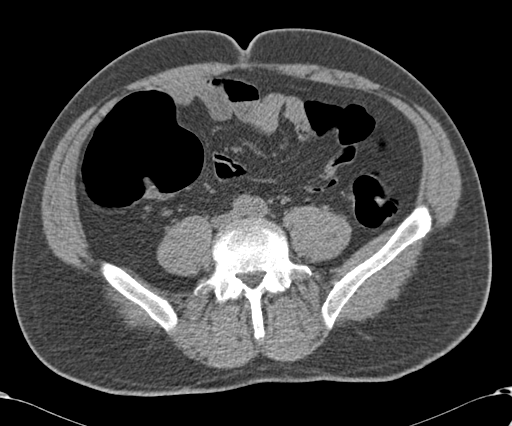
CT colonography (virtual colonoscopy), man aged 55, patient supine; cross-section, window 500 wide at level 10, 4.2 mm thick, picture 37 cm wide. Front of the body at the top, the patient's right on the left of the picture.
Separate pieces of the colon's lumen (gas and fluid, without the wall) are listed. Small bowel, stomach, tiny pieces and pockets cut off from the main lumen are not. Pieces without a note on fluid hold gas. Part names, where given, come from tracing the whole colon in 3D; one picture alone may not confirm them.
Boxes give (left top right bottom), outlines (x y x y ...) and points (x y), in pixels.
Level: about 2 cm below the top of the iliac crests. The open lumen of the colon shows in 3 places.
1. Cecum, on the patient's right: (83 91 202 205); 5.2 cm wide.
2. Junction of the sigmoid and descending colon, on the patient's left: (354 177 377 197); 1.4 cm wide.
3. Junction of the sigmoid and descending colon, on the patient's left: outline (360 200 373 201 375 206 381 212 383 212 386 209 386 206 390 203 395 208 393 209 391 207 389 209 389 214 387 212 379 223 375 225 366 225 359 220 356 211 356 204); 1.5 cm wide.
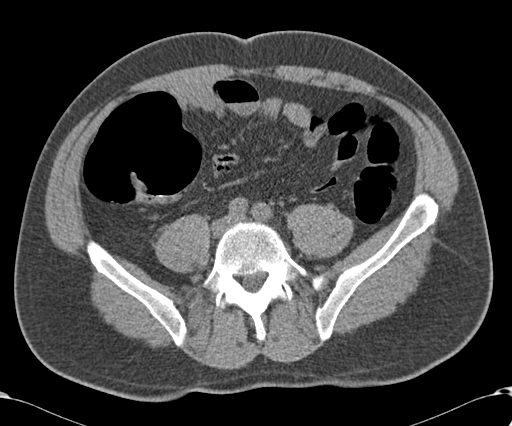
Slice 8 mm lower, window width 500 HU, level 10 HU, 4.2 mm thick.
3 separate pieces of colon lumen.
1. Cecum, on the patient's right: (85 93 199 201); 5.2 cm wide.
2. Junction of the sigmoid and descending colon, on the patient's left: (355 168 394 221); 2.1 cm wide.
3. Sigmoid colon, on the patient's left: (369 124 396 162); 1.9 cm wide.
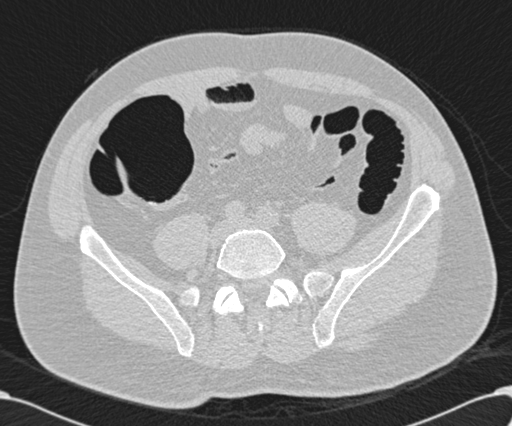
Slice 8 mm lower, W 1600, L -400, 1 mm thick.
2 separate pieces of colon lumen.
1. Cecum, on the patient's right: (90 96 193 201); 5.1 cm wide.
2. Sigmoid colon near the descending colon, on the patient's left: (358 110 403 213); 2.4 cm wide.